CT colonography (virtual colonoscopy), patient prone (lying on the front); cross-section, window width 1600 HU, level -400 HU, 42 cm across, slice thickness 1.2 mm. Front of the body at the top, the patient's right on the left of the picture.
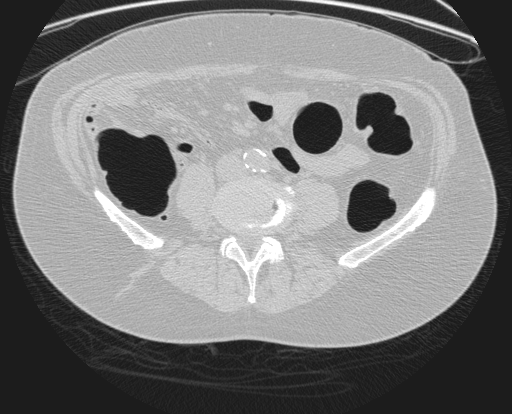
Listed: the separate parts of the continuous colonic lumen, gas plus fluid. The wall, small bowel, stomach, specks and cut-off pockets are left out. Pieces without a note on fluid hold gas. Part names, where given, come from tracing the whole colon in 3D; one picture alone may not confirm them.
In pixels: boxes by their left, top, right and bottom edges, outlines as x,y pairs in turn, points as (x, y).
Level: about 1 cm below the top of the iliac crests. Colon lumen: 4 pieces.
Cecum, on the patient's right, at (l=99, t=129, r=175, b=215): 5.2 cm wide. Transverse colon, on the patient's left, at (l=293, t=102, r=341, b=153): 3.7 cm wide. Sigmoid-descending junction, on the patient's left, at (l=348, t=180, r=395, b=231): 3.2 cm wide. Transverse colon, on the patient's left, at (l=357, t=93, r=411, b=154): 2.9 cm wide.